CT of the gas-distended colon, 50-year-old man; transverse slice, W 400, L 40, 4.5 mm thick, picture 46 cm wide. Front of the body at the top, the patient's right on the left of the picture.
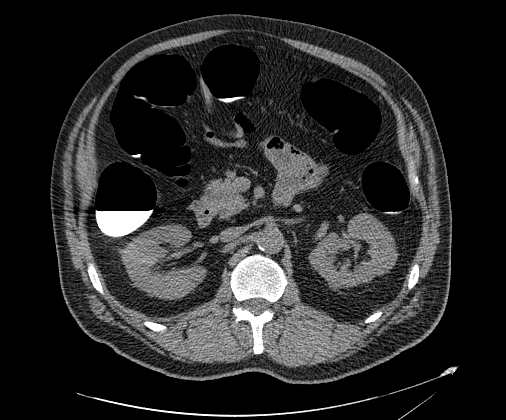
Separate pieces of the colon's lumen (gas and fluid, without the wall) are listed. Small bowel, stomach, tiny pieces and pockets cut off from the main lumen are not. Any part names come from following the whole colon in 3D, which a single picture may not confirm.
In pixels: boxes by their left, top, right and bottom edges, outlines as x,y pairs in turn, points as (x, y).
Patient supine (face up): fluid settles along the back wall.
Level: about 13 cm above the top of the iliac crests. 5 separate pieces of colon lumen.
Ascending colon near the right colic (hepatic) flexure, on the patient's right, at (l=96, t=164, r=155, b=235): 5.2 cm wide, fluid fills about 35%, contrast-tagged, about 1130 HU, up to 25 mm deep, fluid at (l=96, t=209, r=151, b=235). Transverse colon, on the patient's right, at (l=112, t=56, r=192, b=168): 4.3 cm wide, gas-filled; some tagged residue lies along the wall. Transverse colon, near the midline, at (l=203, t=46, r=257, b=97): 4.4 cm wide, gas-filled; some tagged residue lies along the wall. Transverse colon, on the patient's left, at outline (320,81,347,88,377,108,378,127,362,149,355,152,342,150,334,140,340,128,336,126,329,129,307,108,304,91): 3.9 cm wide, gas only. Descending colon near the splenic flexure, on the patient's left, at (l=363, t=163, r=408, b=209): 3.6 cm wide, filled with gas.